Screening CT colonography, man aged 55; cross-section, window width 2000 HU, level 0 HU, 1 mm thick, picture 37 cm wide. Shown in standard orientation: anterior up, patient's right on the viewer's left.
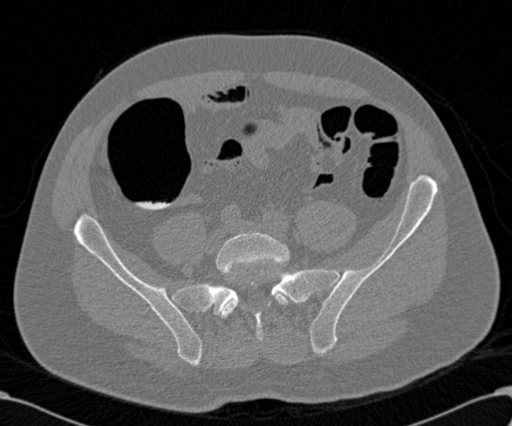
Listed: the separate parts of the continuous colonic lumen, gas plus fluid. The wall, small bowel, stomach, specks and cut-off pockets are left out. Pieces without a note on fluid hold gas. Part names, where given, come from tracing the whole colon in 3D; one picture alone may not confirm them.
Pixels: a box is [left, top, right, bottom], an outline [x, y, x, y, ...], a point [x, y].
Patient supine (face up): fluid settles along the posterior wall.
Height: about 4 cm below the iliac crests. Colon lumen: 3 pieces.
1. Cecum, on the patient's right: [108, 98, 190, 209]; 5.5 cm wide; about 5% fluid, tagged bright, near 640 HU, up to 7 mm deep, fluid at [134, 200, 171, 209].
2. Sigmoid colon, on the patient's left: [354, 105, 396, 138]; 1.9 cm wide.
3. Sigmoid colon near the descending colon, on the patient's left: [363, 142, 397, 196]; 1.9 cm wide.